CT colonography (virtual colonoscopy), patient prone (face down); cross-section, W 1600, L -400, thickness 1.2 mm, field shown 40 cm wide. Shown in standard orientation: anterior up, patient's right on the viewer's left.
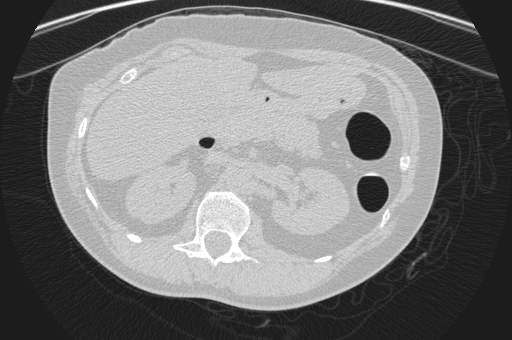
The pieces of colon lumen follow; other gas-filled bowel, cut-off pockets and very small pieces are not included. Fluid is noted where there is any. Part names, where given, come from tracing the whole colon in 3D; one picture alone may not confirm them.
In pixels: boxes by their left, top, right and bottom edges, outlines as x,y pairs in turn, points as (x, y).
Level: about 12 cm above the iliac crests. The open lumen of the colon shows in 2 places.
1. Transverse colon near the left colic (splenic) flexure, on the patient's left: (l=346, t=113, r=389, b=159); 3.2 cm wide.
2. Descending colon, on the patient's left: (l=358, t=176, r=387, b=211); 2.3 cm wide.